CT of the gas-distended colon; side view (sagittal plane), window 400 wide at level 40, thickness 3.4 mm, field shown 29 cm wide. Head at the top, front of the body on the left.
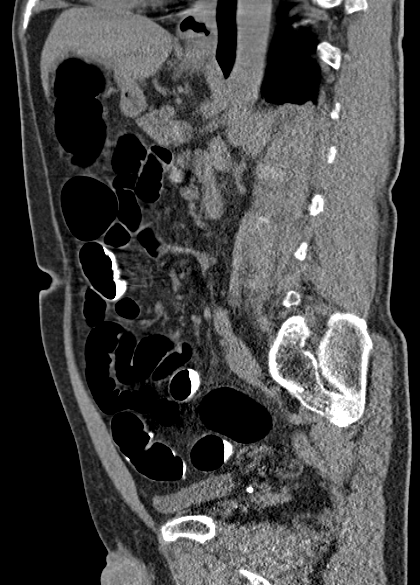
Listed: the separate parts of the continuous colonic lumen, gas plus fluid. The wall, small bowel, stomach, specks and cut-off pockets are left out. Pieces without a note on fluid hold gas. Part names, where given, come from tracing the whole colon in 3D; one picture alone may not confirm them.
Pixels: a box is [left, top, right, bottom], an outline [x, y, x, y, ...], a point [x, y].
Position: supine, as the fluid layers on the posterior side.
The plane lies 2 cm left of the midline. Colon lumen: 5 pieces.
1. Transverse colon: [57, 62, 103, 160]; 3.0 cm wide.
2. Transverse colon: [62, 179, 115, 238]; 3.4 cm wide.
3. Sigmoid colon: outline [121, 413, 128, 413, 137, 419, 141, 424, 139, 432, 147, 436, 146, 442, 140, 448, 139, 456, 142, 457, 155, 444, 166, 447, 175, 461, 180, 460, 181, 474, 178, 478, 152, 478, 139, 470, 114, 437, 113, 419]; 2.1 cm wide; gas, with bright residue at its wall.
4. Sigmoid colon: [192, 437, 231, 468]; 2.0 cm wide; fluid fills about 20%, tagged (670 HU), up to 8 mm deep, fluid at [221, 440, 231, 463].
5. Sigmoid colon near the rectum: [202, 389, 268, 442]; 2.9 cm wide.